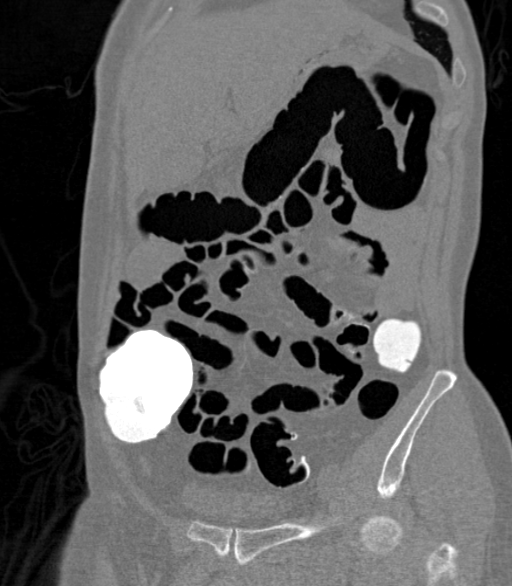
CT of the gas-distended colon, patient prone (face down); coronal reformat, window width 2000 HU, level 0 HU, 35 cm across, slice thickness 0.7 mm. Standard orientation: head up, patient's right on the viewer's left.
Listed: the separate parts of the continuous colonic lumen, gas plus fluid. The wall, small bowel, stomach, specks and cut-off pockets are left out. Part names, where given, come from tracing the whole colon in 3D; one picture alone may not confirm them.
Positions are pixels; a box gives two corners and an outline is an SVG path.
The open lumen of the colon shows in 7 places.
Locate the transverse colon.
On the patient's right, x1=140 y1=192 x2=259 y2=242, 2.9 cm wide, filled with gas; across the midline, outline M324 67L350 68L364 84L380 113L375 129L390 132L402 173L414 111L400 122L399 98L386 104L375 77H390L401 90L431 99L426 167L408 203L381 208L359 196L344 170L343 144L335 132L344 108L332 111L329 128L277 197L259 204L246 192L249 152Z, 3.6 cm wide, filled with gas.
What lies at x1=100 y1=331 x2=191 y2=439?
Cecum near the ascending colon, 5.8 cm wide, filled with fluid, tagged bright, near 1590 HU.
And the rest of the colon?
Sigmoid colon, on the patient's right, x1=189 y1=442 x2=246 y2=473, 2.0 cm wide, gas-filled, no fluid.
Sigmoid colon, near the midline, outline M271 418L280 421L283 431L290 435L289 438H279L275 441L276 447H285L289 450L290 455L285 459L286 463L292 461L288 473L290 475L294 472L298 461L307 462V477L303 481L277 486L267 479L259 467L251 446V436L261 422L273 425L275 422Z, 1.9 cm wide, about 10% fluid, contrast-tagged, about 280 HU, fluid at x1=291 y1=461 x2=308 y2=482.
Sigmoid colon, on the patient's left, x1=358 y1=380 x2=397 y2=418, 2.2 cm wide, filled with gas.
Junction of the sigmoid and descending colon, on the patient's left, x1=373 y1=319 x2=420 y2=371, 2.9 cm wide, fluid-filled, almost no gas, contrast-tagged, about 910 HU.